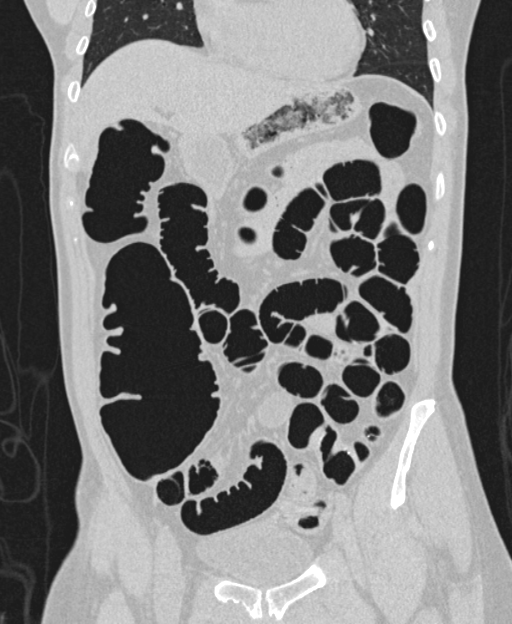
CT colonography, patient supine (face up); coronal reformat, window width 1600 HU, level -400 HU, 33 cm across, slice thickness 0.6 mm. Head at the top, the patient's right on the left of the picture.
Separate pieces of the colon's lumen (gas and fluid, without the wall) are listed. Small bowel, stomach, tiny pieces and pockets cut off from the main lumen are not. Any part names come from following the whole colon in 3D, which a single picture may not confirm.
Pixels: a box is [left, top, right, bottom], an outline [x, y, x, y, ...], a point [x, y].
10 separate pieces of colon lumen.
1. Colonic loop, on the patient's right: outline [125, 120, 141, 123, 163, 139, 168, 148, 162, 150, 157, 143, 150, 146, 150, 152, 163, 159, 163, 168, 156, 180, 147, 182, 148, 190, 139, 191, 142, 200, 135, 201, 142, 207, 132, 216, 145, 218, 144, 228, 112, 241, 97, 241, 83, 223, 83, 215, 94, 211, 86, 203, 86, 193, 98, 157, 100, 136, 106, 128, 122, 131, 120, 122]; 3.6 cm wide; filled with gas.
2. Colonic loop, on the patient's right: [100, 243, 218, 480]; 4.9 cm wide; gas-filled, no fluid.
3. Colonic loop, near the midline: [240, 228, 254, 241]; 0.7 cm wide; gas-filled, no fluid.
4. Colonic loop, near the midline: [245, 188, 265, 209]; 1.2 cm wide; gas only.
5. Colonic loop, on the patient's left: [288, 404, 322, 447]; 1.8 cm wide; gas-filled, no fluid.
6. Colonic loop, on the patient's left: outline [327, 427, 335, 433, 335, 439, 332, 442, 325, 461, 327, 462, 331, 457, 342, 451, 351, 458, 353, 463, 352, 471, 342, 484, 339, 484, 333, 477, 328, 477, 324, 471, 325, 462, 323, 460, 321, 447, 324, 437, 328, 432, 326, 430]; 1.6 cm wide; filled with gas.
7. Colonic loop, on the patient's left: [355, 442, 368, 460]; 0.7 cm wide; gas only.
8. Colonic loop, on the patient's left: [370, 103, 415, 157]; 2.6 cm wide; filled with gas.
9. Colonic loop, on the patient's left: [377, 382, 403, 415]; 1.5 cm wide; gas only.
10. Colonic loop, on the patient's left: [397, 184, 425, 233]; 1.8 cm wide; no fluid.